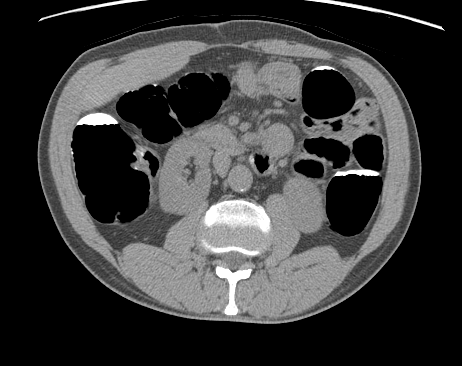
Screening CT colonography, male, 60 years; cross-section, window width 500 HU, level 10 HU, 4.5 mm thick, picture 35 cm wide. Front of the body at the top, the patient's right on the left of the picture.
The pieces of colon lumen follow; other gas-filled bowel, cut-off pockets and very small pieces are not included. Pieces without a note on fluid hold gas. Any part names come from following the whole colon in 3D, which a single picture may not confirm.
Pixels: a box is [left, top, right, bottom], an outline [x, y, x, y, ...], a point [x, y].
Patient prone (lying on the front): fluid settles along the anterior wall.
Height: about 7 cm above the top of the iliac crests. Colon lumen: 6 pieces.
Loop of colon, on the patient's right, at [72, 114, 148, 221]: 4.2 cm wide, about 5% fluid, contrast-tagged, about 1100 HU, up to 11 mm deep, fluid at [76, 114, 116, 127]. Loop of colon, on the patient's right, at outline [147, 87, 160, 89, 160, 91, 148, 92, 144, 97, 148, 101, 163, 97, 167, 106, 166, 114, 179, 128, 175, 132, 171, 127, 169, 129, 171, 137, 166, 141, 160, 142, 148, 138, 143, 133, 143, 125, 137, 125, 125, 119, 118, 111, 117, 106, 123, 96, 130, 92, 139, 93]: 2.2 cm wide. Loop of colon, on the patient's right, at outline [192, 74, 201, 74, 210, 81, 220, 103, 215, 112, 208, 117, 200, 109, 196, 109, 195, 112, 201, 120, 192, 125, 184, 125, 170, 103, 172, 97, 169, 90, 175, 86, 178, 92, 182, 89, 188, 92, 190, 86, 184, 82, 183, 78]: 2.1 cm wide. Loop of colon, near the midline, at [214, 76, 227, 95]: 0.7 cm wide. Loop of colon, on the patient's left, at [303, 66, 353, 117]: 3.4 cm wide, fluid fills about 5%, tagged bright, near 430 HU, up to 5 mm deep, fluid at [315, 66, 332, 71]. Loop of colon, on the patient's left, at [327, 170, 376, 234]: 3.5 cm wide, 10% of it is fluid, tagged (840 HU), up to 6 mm deep, fluid at [336, 170, 376, 177].